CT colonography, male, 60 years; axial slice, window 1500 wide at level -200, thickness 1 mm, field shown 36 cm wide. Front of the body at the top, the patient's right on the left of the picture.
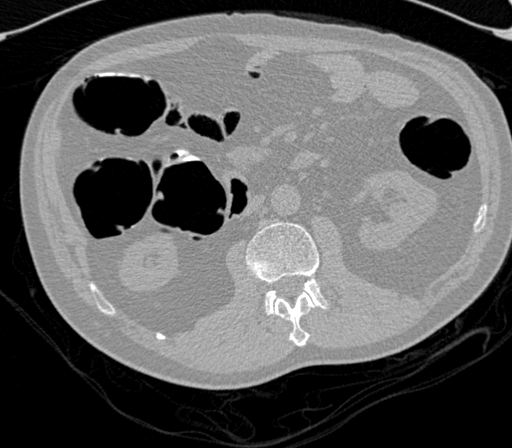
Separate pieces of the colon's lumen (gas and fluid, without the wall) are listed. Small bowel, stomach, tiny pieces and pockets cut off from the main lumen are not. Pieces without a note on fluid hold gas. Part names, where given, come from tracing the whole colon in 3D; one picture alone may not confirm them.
Boxes give (left top right bottom), outlines (x y x y ...) and points (x y), in pixels.
The fluid lies against the anterior wall of the bowel, so the patient is prone (lying on the front).
Height: about 8 cm above the top of the iliac crests. The open lumen of the colon shows in 4 places.
1. Loop of colon, on the patient's right: (73 73 164 135); 4.0 cm wide; 5% of it is fluid, tagged (280 HU), up to 4 mm deep, fluid at (95 73 110 77) and (120 73 141 78).
2. Loop of colon, on the patient's right: (74 159 151 237); 4.4 cm wide.
3. Loop of colon, on the patient's right: (152 150 225 234); 4.0 cm wide; 5% of it is fluid, tagged (590 HU), up to 11 mm deep, fluid at (174 150 199 164).
4. Loop of colon, on the patient's left: (400 117 469 178); 3.6 cm wide.